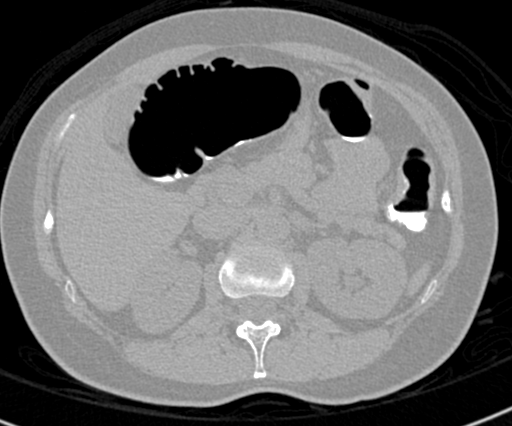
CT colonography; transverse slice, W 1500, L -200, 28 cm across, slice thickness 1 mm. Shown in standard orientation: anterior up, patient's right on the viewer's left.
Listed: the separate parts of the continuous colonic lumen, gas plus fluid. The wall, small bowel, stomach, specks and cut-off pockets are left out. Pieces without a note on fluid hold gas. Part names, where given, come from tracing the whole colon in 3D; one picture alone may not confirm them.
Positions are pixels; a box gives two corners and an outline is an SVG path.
Position: supine, as the fluid layers on the posterior side.
Level: about 10 cm above the iliac crests. The open lumen of the colon shows in 3 places.
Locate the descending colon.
On the patient's left, outline M412 149L422 153L417 158L429 168L428 187L425 191L424 227L419 231L408 229L394 219L395 207L408 198L407 192L411 183L404 172V164L409 159L408 154Z, 1.5 cm wide, 30% of it is fluid, tagged bright, near 1300 HU, up to 13 mm deep, fluid at x1=394 y1=209 x2=424 y2=231.
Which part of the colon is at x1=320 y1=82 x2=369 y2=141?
Transverse colon near the splenic flexure, 1.9 cm wide, 5% of it is fluid, tagged bright, near 820 HU, up to 4 mm deep, fluid at x1=341 y1=134 x2=366 y2=141.
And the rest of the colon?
Transverse colon running into the hepatic flexure, on the patient's right, outline M218 58L231 60L233 68L272 67L290 72L299 86L295 109L278 127L240 139L214 155L195 146L193 151L201 164L189 176L171 181L151 179L137 165L129 148L135 113L143 112L141 103L148 99L146 90L154 84L161 91L163 86L158 80L171 70L179 78L180 67L187 66L192 76L195 65L214 72L212 62Z, 4.2 cm wide, under 5% fluid, contrast-tagged, about 510 HU, fluid at x1=149 y1=168 x2=190 y2=181.